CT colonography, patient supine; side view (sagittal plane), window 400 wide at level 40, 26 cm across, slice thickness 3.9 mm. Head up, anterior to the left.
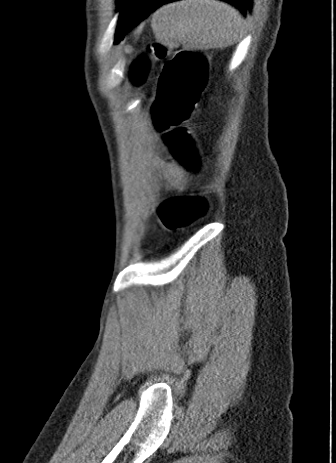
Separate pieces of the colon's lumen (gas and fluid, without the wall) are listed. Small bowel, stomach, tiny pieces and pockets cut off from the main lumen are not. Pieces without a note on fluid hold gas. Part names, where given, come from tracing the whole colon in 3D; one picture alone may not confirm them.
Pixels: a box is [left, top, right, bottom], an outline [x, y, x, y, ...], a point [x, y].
The plane lies 10 cm left of the midline. The open lumen of the colon shows in 4 places.
1. Left colic (splenic) flexure: [134, 64, 143, 79]; 0.7 cm wide.
2. Descending colon near the left colic (splenic) flexure: [155, 52, 205, 127]; 3.2 cm wide.
3. Descending colon: [160, 199, 202, 226]; 2.0 cm wide.
4. Descending colon: [168, 130, 187, 154]; 0.8 cm wide.